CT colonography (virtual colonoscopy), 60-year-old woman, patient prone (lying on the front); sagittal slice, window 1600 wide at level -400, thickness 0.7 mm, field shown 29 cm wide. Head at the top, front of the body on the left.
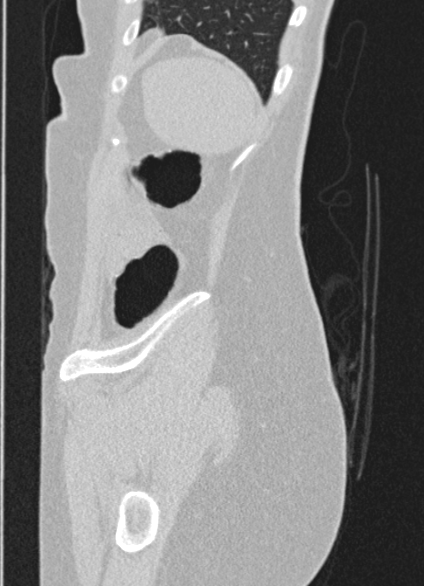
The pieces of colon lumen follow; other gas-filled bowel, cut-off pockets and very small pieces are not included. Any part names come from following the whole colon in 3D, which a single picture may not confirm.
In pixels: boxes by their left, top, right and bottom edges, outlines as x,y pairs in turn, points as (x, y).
The plane lies 10 cm left of the midline. The open lumen of the colon shows in 2 places.
Loop of colon at outline (156,246,165,246,176,258,177,269,172,284,155,308,132,327,125,327,118,322,115,312,116,282,125,272,127,264,139,260): 3.2 cm wide, gas-filled, no fluid. Loop of colon at (l=134, t=152, r=200, b=207): 3.2 cm wide, no fluid.